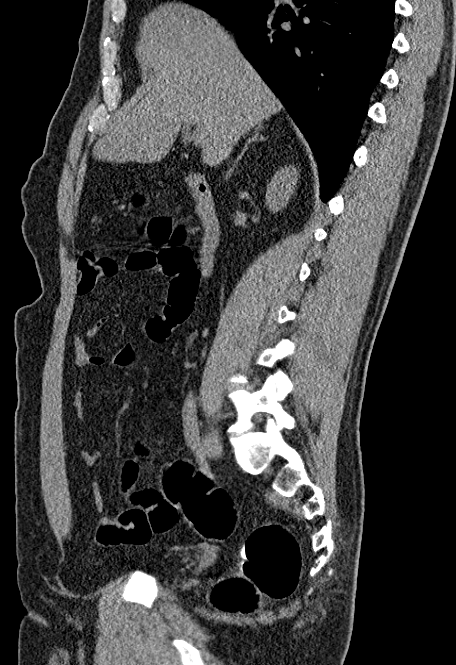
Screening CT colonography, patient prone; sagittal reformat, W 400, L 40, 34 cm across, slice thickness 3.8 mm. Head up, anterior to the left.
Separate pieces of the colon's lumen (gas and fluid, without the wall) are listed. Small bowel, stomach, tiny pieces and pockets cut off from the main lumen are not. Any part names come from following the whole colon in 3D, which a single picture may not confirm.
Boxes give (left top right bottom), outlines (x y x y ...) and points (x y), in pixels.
The plane lies 4 cm right of the midline. 6 separate pieces of colon lumen.
Transverse colon at outline (80 260 83 262 85 267 91 268 94 272 94 280 92 286 83 293 78 292 79 285 84 275 84 271 78 267): 0.9 cm wide, gas only. Transverse colon at (101 259 115 274): 0.8 cm wide, no fluid. Right colic (hepatic) flexure at (148 219 170 241): 1.5 cm wide, gas only. Sigmoid colon at outline (177 463 190 468 190 480 194 480 198 473 210 484 202 493 205 498 219 489 229 499 233 517 226 535 221 537 202 533 186 514 183 502 179 499 173 500 168 495 165 481 169 471): 2.8 cm wide, gas-filled, no fluid. Rectum at (215 581 253 610): 2.1 cm wide, gas only. Rectum at (244 527 299 597): 3.6 cm wide, gas-filled; some tagged residue lies along the wall.